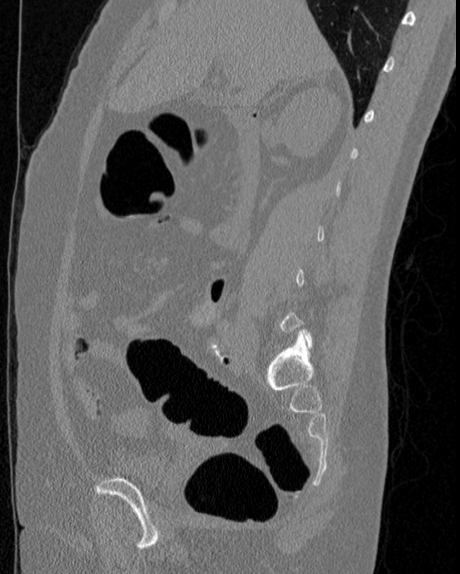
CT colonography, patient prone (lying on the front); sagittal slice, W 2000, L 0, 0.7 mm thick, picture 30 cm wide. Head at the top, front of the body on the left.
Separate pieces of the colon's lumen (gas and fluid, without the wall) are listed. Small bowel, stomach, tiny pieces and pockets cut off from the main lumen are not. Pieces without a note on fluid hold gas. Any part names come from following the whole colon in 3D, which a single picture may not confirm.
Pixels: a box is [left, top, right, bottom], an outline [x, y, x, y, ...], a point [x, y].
The plane lies 3 cm right of the midline. The open lumen of the colon shows in 5 places.
| Part | Place | Width |
| --- | --- | --- |
| transverse colon | [101, 130, 173, 215] | 3.7 cm |
| sigmoid colon | outline [160, 339, 177, 347, 208, 380, 218, 381, 218, 385, 241, 397, 247, 415, 238, 434, 206, 435, 190, 428, 191, 418, 185, 422, 172, 421, 163, 411, 170, 398, 168, 391, 152, 401, 146, 398, 129, 366, 127, 351, 133, 341] | 3.2 cm |
| hepatic flexure | outline [161, 115, 178, 117, 186, 124, 191, 144, 191, 154, 187, 160, 184, 159, 179, 150, 165, 142, 150, 127, 150, 124, 154, 119] | 1.8 cm |
| rectum | [185, 453, 276, 521] | 4.0 cm |
| upper rectum or lowest sigmoid colon | outline [273, 425, 279, 425, 286, 431, 288, 440, 308, 470, 308, 476, 300, 489, 280, 488, 272, 476, 266, 457, 256, 444, 258, 435] | 2.2 cm |